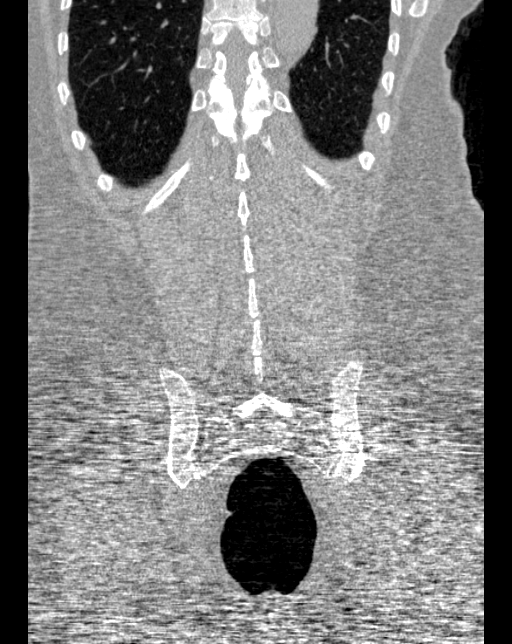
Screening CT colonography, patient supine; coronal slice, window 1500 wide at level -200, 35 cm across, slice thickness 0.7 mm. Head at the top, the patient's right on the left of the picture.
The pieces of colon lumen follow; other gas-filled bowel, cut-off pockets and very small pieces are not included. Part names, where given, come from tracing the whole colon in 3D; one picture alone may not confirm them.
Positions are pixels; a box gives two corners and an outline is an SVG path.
Colon lumen: one piece.
1. Colon, near the midline: x1=221 y1=457 x2=316 y2=594; 6.0 cm wide; gas, with bright residue at its wall.